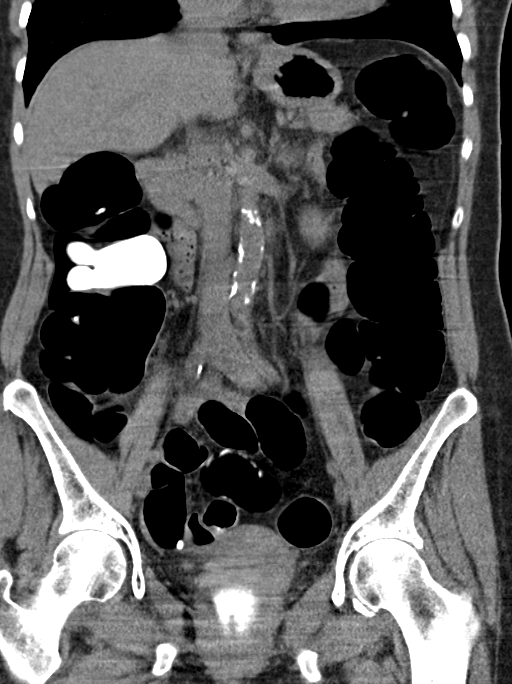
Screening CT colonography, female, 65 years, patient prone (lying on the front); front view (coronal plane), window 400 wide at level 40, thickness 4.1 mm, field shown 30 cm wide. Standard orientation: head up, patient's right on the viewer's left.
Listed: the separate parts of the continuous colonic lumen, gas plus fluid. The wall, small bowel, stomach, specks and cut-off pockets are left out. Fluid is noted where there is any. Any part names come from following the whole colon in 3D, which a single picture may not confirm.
In pixels: boxes by their left, top, right and bottom edges, outlines as x,y pairs in turn, points as (x, y).
11 separate pieces of colon lumen.
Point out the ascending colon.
Ascending colon near the cecum, on the patient's right, (l=42, t=288, r=163, b=391), 4.2 cm wide; on the patient's right, outline (131,212,143,214,144,234,162,248,164,271,159,278,150,283,106,287,70,286,72,269,95,268,94,264,77,261,70,247,81,243,98,251,110,243,129,239,103,239,101,231,115,218), 2.8 cm wide, 80% of it is fluid, tagged (890 HU), fluid at (l=69, t=231, r=164, b=288).
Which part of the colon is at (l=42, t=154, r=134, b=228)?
Right colic (hepatic) flexure, 2.9 cm wide.
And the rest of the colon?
Sigmoid colon, near the midline, outline (222,451,242,455,253,464,254,470,260,475,259,481,271,483,274,493,268,503,260,507,248,507,244,504,242,506,230,496,224,493,222,495,219,490,207,485,208,461), 2.4 cm wide, part gas, part fluid.
Rectum, near the midline, (l=242, t=590, r=257, b=624), 0.5 cm wide, fluid-filled, almost no gas, contrast-tagged, about 380 HU.
Sigmoid colon, on the patient's left, (l=280, t=500, r=329, b=545), 2.5 cm wide.
Transverse colon, on the patient's left, (l=302, t=287, r=324, b=309), 1.1 cm wide.
Transverse colon, on the patient's left, outline (357,132,390,150,382,164,404,162,410,175,403,181,417,186,409,196,421,202,408,216,424,214,429,224,432,249,420,257,435,269,430,280,439,296,441,327,434,332,441,336,442,359,436,383,423,387,418,398,378,380,386,370,373,362,383,355,367,353,361,325,381,321,361,312,350,295,351,266,371,257,342,249,339,236,352,195,335,193,328,175,337,159,334,147), 4.2 cm wide.
Transverse colon, on the patient's left, (l=328, t=324, r=362, b=372), 1.7 cm wide.
Descending colon running into the splenic flexure, on the patient's left, outline (400,57,416,61,422,74,430,79,435,76,440,83,441,103,452,123,446,140,431,145,403,140,394,124,407,120,420,106,402,107,393,115,381,116,360,96,359,81,368,68), 3.0 cm wide.
Sigmoid-descending junction, on the patient's left, (l=364, t=393, r=418, b=445), 2.7 cm wide.